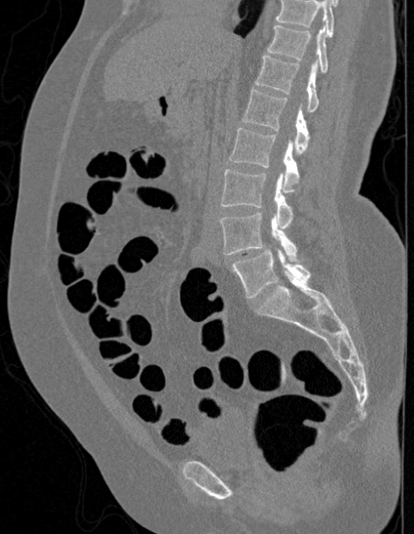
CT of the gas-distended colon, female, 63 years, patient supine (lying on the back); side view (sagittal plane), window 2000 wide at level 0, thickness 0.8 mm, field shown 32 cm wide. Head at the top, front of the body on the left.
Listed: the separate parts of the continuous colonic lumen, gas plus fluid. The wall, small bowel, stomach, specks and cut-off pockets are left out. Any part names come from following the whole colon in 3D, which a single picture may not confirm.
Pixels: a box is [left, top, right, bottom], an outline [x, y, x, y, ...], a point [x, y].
The plane lies in the midline. The open lumen of the colon shows in 7 places.
Transverse colon at [57, 203, 94, 253]: 2.4 cm wide, gas-filled, no fluid. Sigmoid colon at [181, 269, 222, 321]: 2.1 cm wide, gas-filled, no fluid. Sigmoid colon at [203, 320, 223, 351]: 1.6 cm wide, no fluid. Sigmoid colon at [219, 358, 242, 387]: 1.6 cm wide, gas-filled, no fluid. Sigmoid colon at [248, 351, 279, 390]: 2.3 cm wide, gas, with bright residue at its wall. Rectum at [255, 395, 324, 469]: 3.7 cm wide, under 5% fluid, up to 7 mm deep, fluid at [314, 429, 322, 443]. Rectosigmoid region at outline [303, 351, 312, 353, 336, 377, 340, 384, 338, 392, 327, 396, 312, 394, 306, 390, 305, 381, 296, 377, 291, 364, 294, 357]: 2.1 cm wide, filled with gas.